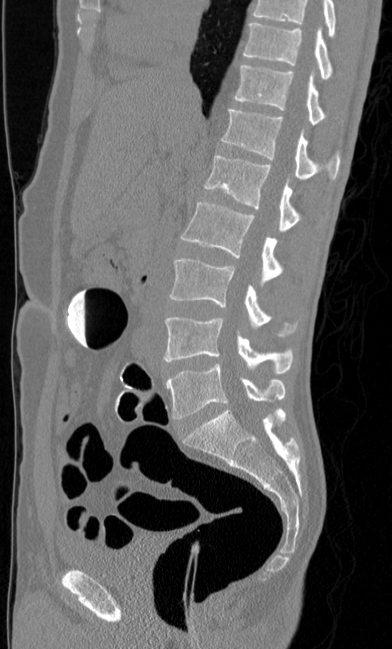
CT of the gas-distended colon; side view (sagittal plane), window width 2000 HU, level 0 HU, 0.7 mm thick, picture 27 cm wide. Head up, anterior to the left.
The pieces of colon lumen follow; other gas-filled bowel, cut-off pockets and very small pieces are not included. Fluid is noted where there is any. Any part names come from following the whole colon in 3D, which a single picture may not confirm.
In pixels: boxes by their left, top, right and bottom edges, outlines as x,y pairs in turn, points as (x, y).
The fluid lies against the anterior wall of the bowel, so the patient is prone (lying on the front).
The plane lies in the midline. The open lumen of the colon shows in 3 places.
Transverse colon at (l=67, t=288, r=127, b=348): 3.5 cm wide, 30% of it is fluid, contrast-tagged, about 1000 HU, up to 15 mm deep, fluid at (l=67, t=290, r=88, b=347). Sigmoid colon at (l=118, t=492, r=198, b=530): 2.3 cm wide. Stretch from the rectum to the sigmoid colon at outline (143,426,164,430,187,459,254,486,272,502,281,521,278,542,261,566,210,592,201,601,195,601,194,592,201,546,197,538,190,543,180,600,185,630,184,626,182,629,165,621,158,614,155,600,146,596,144,589,155,588,143,585,149,583,145,578,151,564,156,564,174,541,201,524,241,514,243,508,208,511,194,495,172,485,171,479,150,479,137,460,132,460,129,467,123,466,121,452,127,438): 4.3 cm wide, a little fluid, up to 8 mm deep, fluid at (l=143, t=576, r=153, b=586) and (l=144, t=589, r=154, b=599).